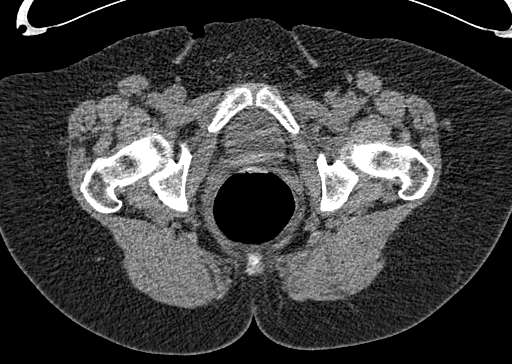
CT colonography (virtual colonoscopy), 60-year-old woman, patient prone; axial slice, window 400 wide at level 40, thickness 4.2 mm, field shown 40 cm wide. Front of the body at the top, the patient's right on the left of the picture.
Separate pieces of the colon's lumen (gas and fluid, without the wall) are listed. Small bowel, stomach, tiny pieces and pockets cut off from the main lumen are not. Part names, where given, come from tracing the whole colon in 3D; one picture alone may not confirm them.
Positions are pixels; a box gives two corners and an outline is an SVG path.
The slice lies about 15 cm below the iliac crests. Colon lumen: one piece.
| Part | Side | Place | Width | Content |
| --- | --- | --- | --- | --- |
| rectum | near the midline | x1=215 y1=174 x2=293 y2=240 | 5.0 cm | no fluid |
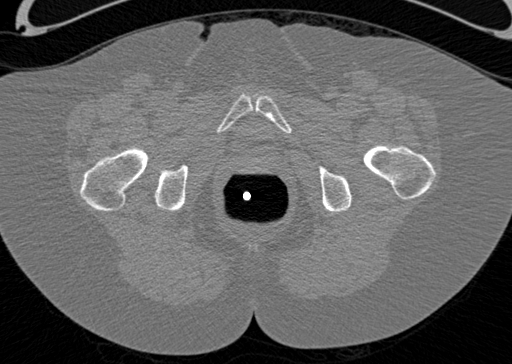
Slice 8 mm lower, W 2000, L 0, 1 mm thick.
Colon lumen: one piece.
| Part | Side | Place | Width | Content |
| --- | --- | --- | --- | --- |
| rectum | near the midline | x1=224 y1=175 x2=287 y2=221 | 3.5 cm | gas-filled; some tagged residue lies along the wall |
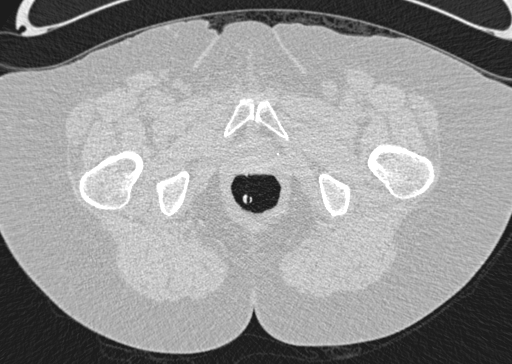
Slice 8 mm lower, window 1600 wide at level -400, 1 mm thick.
Colon lumen: one piece.
| Part | Side | Place | Width | Content |
| --- | --- | --- | --- | --- |
| rectum | near the midline | x1=232 y1=175 x2=280 y2=212 | 2.8 cm | gas-filled, no fluid |